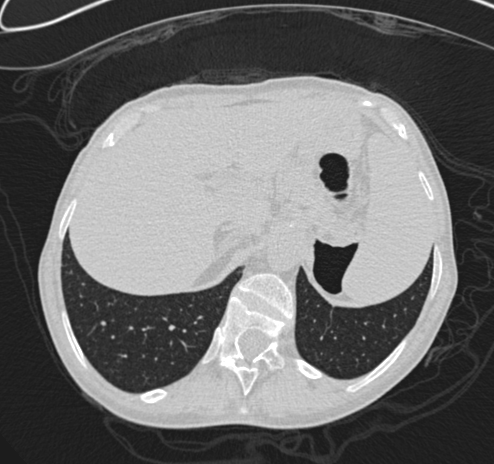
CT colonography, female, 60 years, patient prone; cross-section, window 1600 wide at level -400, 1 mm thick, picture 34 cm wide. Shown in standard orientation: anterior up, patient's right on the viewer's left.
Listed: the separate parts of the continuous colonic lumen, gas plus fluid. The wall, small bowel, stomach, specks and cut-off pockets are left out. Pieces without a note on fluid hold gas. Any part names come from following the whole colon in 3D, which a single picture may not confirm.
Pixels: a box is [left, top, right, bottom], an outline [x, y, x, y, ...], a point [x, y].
Level: about 13 cm above the iliac crests. The open lumen of the colon shows in one place.
| Part | Side | Place | Width |
| --- | --- | --- | --- |
| left colic (splenic) flexure | on the patient's left | [320, 154, 347, 190] | 1.7 cm |
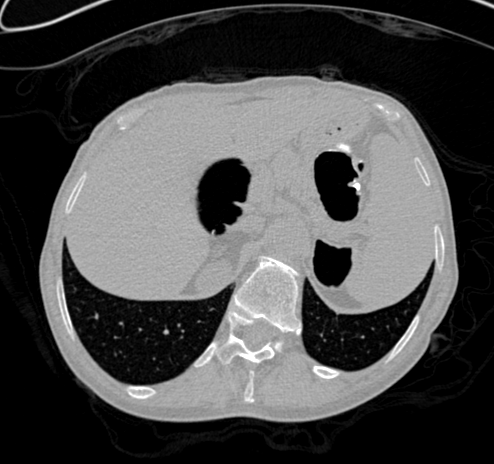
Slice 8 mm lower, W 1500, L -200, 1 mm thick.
The open lumen of the colon shows in 2 places.
| Part | Side | Place | Width | Content |
| --- | --- | --- | --- | --- |
| right colic (hepatic) flexure | on the patient's right | [198, 159, 249, 233] | 2.8 cm | gas |
| left colic (splenic) flexure | on the patient's left | [315, 144, 358, 220] | 2.6 cm | fluid fills about 5%, tagged bright, near 360 HU, up to 7 mm deep, fluid at [326, 144, 352, 153] |
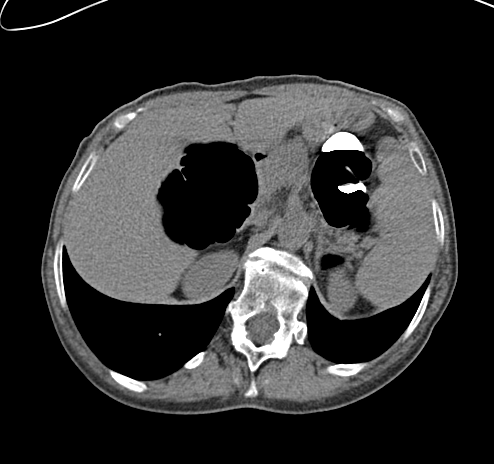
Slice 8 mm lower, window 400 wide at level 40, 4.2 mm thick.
The open lumen of the colon shows in 2 places.
| Part | Side | Place | Width | Content |
| --- | --- | --- | --- | --- |
| right colic (hepatic) flexure | on the patient's right | [163, 145, 256, 247] | 4.5 cm | gas |
| left colic (splenic) flexure | on the patient's left | [312, 133, 369, 226] | 2.6 cm | fluid fills about 20%, tagged (2120 HU), up to 14 mm deep, fluid at [323, 133, 361, 152] and [339, 183, 364, 194] |